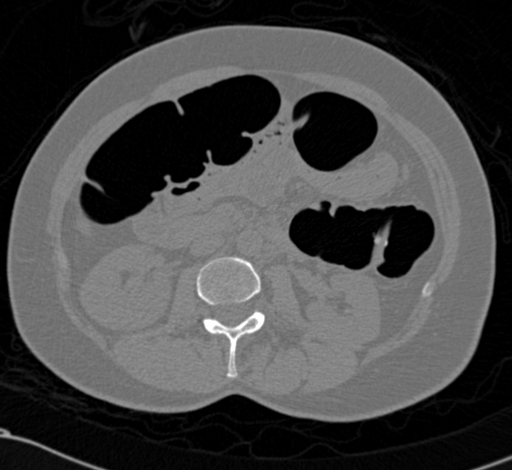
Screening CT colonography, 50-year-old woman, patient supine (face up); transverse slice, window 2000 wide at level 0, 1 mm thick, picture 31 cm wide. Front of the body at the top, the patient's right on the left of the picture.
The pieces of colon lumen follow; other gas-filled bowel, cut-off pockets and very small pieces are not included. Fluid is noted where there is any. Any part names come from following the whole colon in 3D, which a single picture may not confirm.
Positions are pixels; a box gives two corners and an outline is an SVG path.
The slice lies about 7 cm above the top of the iliac crests. The open lumen of the colon shows in 3 places.
1. Loop of colon, on the patient's right: outline M247 75L268 81L278 93L279 105L263 127L240 132L251 140V145L238 159L228 164L216 163L208 148L207 161L201 163L204 168L197 176L173 181L166 173L162 177L165 185L153 190L149 194L152 199L138 211L106 223L86 212L81 202L83 185L105 193L101 184L87 175V167L99 148L125 123L147 108L168 101L182 116L185 112L180 98Z; 4.2 cm wide.
2. Loop of colon, on the patient's left: outline M322 202L329 203L327 211L332 218L344 206L362 212L413 206L429 216L432 238L405 273L398 276H387L378 270L385 262L391 219L371 233L373 244L365 265L351 268L331 262L319 254L303 251L290 237L294 217L306 209L321 211Z; 3.1 cm wide.
3. Loop of colon, on the patient's left: x1=294 y1=92 x2=376 y2=170; 3.8 cm wide.
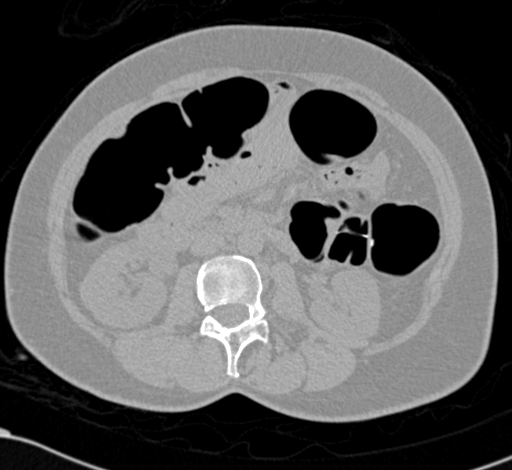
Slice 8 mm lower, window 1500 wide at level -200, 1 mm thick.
7 separate pieces of colon lumen.
1. Loop of colon, on the patient's right: outline M238 77L263 85L267 103L260 119L240 133L241 144L232 155L217 156L208 144L197 169L177 177L173 167L168 166L167 182L153 184L162 191L157 206L141 220L118 230H105L76 212V188L103 142L120 139L132 119L162 103L176 104L183 121L191 128L193 124L183 100L195 91L201 94L207 86Z; 4.4 cm wide.
2. Loop of colon, on the patient's right: x1=79 y1=225 x2=96 y2=239; 0.5 cm wide.
3. Loop of colon, on the patient's left: x1=290 y1=90 x2=375 y2=163; 3.8 cm wide.
4. Loop of colon, on the patient's left: outline M299 202H314L326 207H333L339 213L338 216H325L323 218L326 236L319 253L313 258H308L301 252L290 233V224L293 221L291 210Z; 2.1 cm wide.
5. Loop of colon, on the patient's left: x1=329 y1=233 x2=365 y2=264; 1.2 cm wide.
6. Loop of colon, on the patient's left: x1=345 y1=218 x2=366 y2=233; 0.7 cm wide.
7. Loop of colon, on the patient's left: x1=372 y1=204 x2=438 y2=274; 3.7 cm wide.
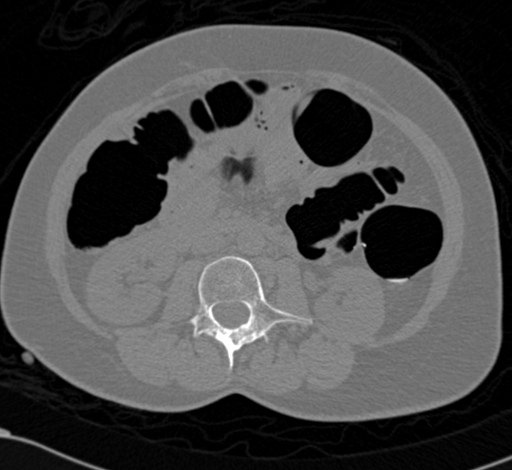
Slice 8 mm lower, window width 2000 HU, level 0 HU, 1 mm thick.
The open lumen of the colon shows in 9 places.
1. Loop of colon, on the patient's right: outline M162 111H170L181 122L191 145L184 156L174 155L167 160L164 173L155 175L166 183L158 211L102 245L76 246L69 237L68 214L75 186L87 171L91 157L106 141L137 145L134 128L144 129L138 122L150 113Z; 4.7 cm wide.
2. Loop of colon, near the midline: outline M196 100H199L202 103L213 124V129L206 131L193 120L191 115V106L193 102Z; 1.0 cm wide.
3. Loop of colon, near the midline: x1=206 y1=82 x2=251 y2=126; 2.4 cm wide.
4. Loop of colon, near the midline: x1=247 y1=80 x2=265 y2=92; 0.7 cm wide.
5. Loop of colon, on the patient's left: outline M360 173L371 178L383 200L375 202L369 209L357 211L356 219L340 220L335 233L312 243L311 247L324 249L321 255L315 258L304 256L286 219L290 208L301 206L306 198H314L318 189L332 188L342 179Z; 2.5 cm wide.
6. Loop of colon, on the patient's left: x1=294 y1=89 x2=371 y2=165; 4.1 cm wide.
7. Loop of colon, on the patient's left: x1=339 y1=232 x2=356 y2=251; 0.8 cm wide.
8. Loop of colon, on the patient's left: x1=361 y1=206 x2=441 y2=277; 4.2 cm wide; gas-filled; some tagged residue lies along the wall.
9. Loop of colon, on the patient's left: outline M392 167L402 175L403 179L402 181L395 178L394 179L396 191L390 193L385 189L374 175L373 171L377 168L388 170Z; 1.0 cm wide.